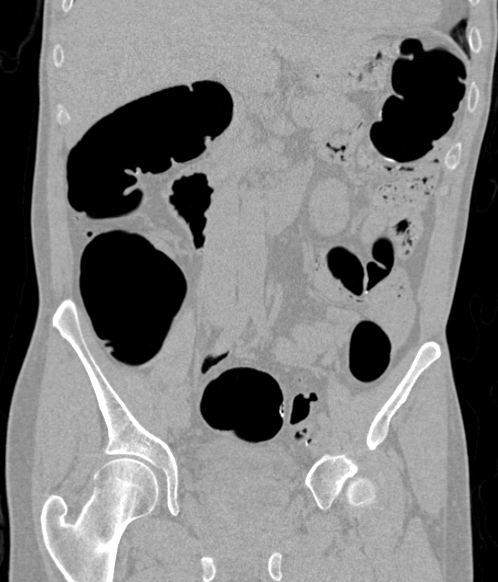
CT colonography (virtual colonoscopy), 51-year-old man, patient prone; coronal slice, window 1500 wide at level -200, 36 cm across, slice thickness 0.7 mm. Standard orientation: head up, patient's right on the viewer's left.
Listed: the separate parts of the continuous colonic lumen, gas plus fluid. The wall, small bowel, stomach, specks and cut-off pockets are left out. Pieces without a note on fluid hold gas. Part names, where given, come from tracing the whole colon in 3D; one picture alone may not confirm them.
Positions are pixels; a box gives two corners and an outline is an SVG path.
The open lumen of the colon shows in 8 places.
1. Stretch from the transverse colon to the ascending colon, on the patient's right: outline M201 81L221 84L232 106L228 124L212 139L210 135L203 137L204 148L197 156L184 161L171 156L170 166L154 173L143 172L139 166L135 171L124 168L136 180L125 187L122 195L135 190L141 193L137 205L126 213L92 217L71 205L68 157L91 127L128 103L180 85L192 92V84Z; 5.0 cm wide.
2. Cecum, on the patient's right: x1=80 y1=230 x2=185 y2=364; 7.0 cm wide.
3. Upper rectum or lowest sigmoid colon, near the midline: x1=201 y1=368 x2=282 y2=441; 4.6 cm wide.
4. Sigmoid colon, on the patient's left: outline M310 393H314L316 399L310 400L308 402V411L305 417L297 422L292 423L291 416L293 411L294 399L298 395H301L304 399H308L310 397Z; 1.1 cm wide.
5. Transverse colon, on the patient's left: x1=328 y1=248 x2=363 y2=294; 2.0 cm wide.
6. Sigmoid-descending junction, on the patient's left: x1=350 y1=321 x2=390 y2=380; 2.9 cm wide.
7. Transverse colon, on the patient's left: outline M380 239L387 240L391 244L393 259L392 264L388 273L367 289L369 282V275L367 270L368 263L373 262L381 269H387V267L382 262L375 259L373 255L374 244Z; 1.4 cm wide.
8. Splenic flexure running into the transverse colon, on the patient's left: outline M406 39H416L424 52L445 50L461 62L465 76L456 77L464 91L446 131L431 140V148L423 155L399 161L384 155L370 134L372 126L383 120V107L390 96L404 99L393 88L392 73L396 60L414 58L411 52H401Z; 4.2 cm wide; gas-filled; some tagged residue lies along the wall.